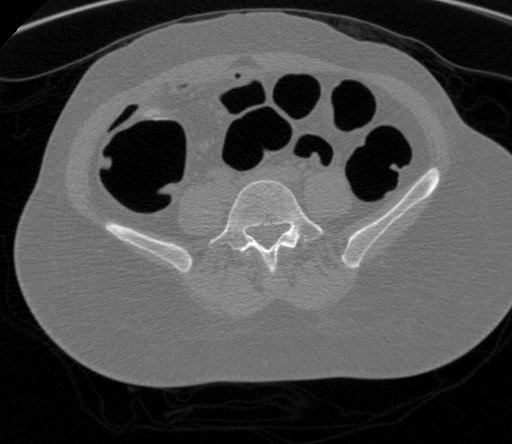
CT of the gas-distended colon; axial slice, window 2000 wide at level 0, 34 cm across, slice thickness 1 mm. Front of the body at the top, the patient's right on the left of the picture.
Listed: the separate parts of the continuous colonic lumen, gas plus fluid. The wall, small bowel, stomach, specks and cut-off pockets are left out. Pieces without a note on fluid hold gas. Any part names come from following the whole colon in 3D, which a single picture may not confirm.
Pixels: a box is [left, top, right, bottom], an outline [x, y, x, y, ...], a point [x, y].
The fluid lies against the front wall of the bowel, so the patient is prone (face down).
The slice lies about 1 cm below the top of the iliac crests. 5 separate pieces of colon lumen.
| Part | Side | Place | Width | Content |
| --- | --- | --- | --- | --- |
| cecum near the ascending colon | on the patient's right | [101, 110, 184, 211] | 4.4 cm | about 5% fluid, near 130 HU, up to 8 mm deep, fluid at [143, 110, 173, 121] |
| sigmoid colon | near the midline | [223, 107, 290, 169] | 2.5 cm | gas |
| sigmoid colon | near the midline | [273, 75, 319, 118] | 2.6 cm | gas |
| sigmoid colon | on the patient's left | [332, 81, 374, 130] | 2.7 cm | gas |
| sigmoid-descending junction | on the patient's left | outline [382, 126, 391, 127, 401, 134, 409, 147, 410, 156, 408, 162, 400, 167, 395, 162, 388, 166, 397, 173, 394, 187, 386, 190, 379, 198, 365, 200, 354, 192, 346, 174, 346, 166, 357, 148, 366, 144, 369, 134] | 2.8 cm | gas |